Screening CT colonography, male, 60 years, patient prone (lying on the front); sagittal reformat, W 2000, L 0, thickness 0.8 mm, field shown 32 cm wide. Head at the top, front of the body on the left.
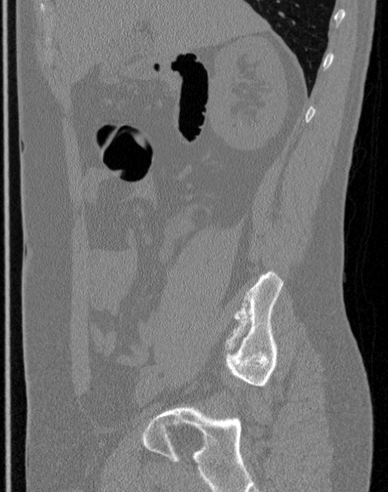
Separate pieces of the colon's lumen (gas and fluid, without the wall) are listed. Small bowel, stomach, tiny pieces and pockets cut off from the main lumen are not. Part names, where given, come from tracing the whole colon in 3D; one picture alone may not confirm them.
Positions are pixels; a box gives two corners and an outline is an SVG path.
The plane lies 6 cm right of the midline. 2 separate pieces of colon lumen.
1. Transverse colon: x1=97 y1=126 x2=113 y2=144; 0.8 cm wide; gas-filled, no fluid.
2. Transverse colon: outline M123 126L134 130H131L129 134L136 144L144 149L147 148V145L151 148L150 163L146 172L141 178L134 181L121 178L124 169H112L104 162L105 151L114 138L127 131L122 129L117 133Z; 2.6 cm wide; filled with gas.